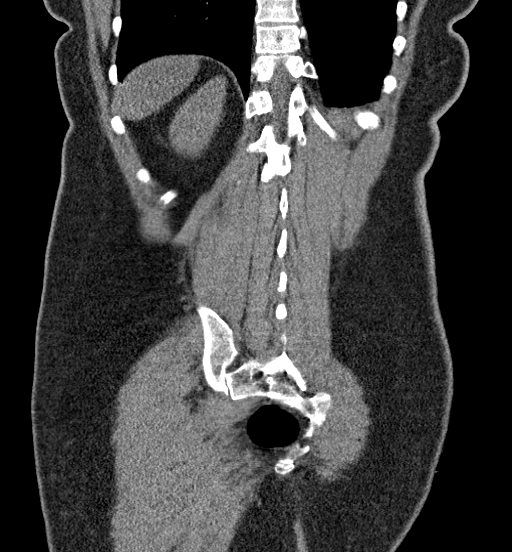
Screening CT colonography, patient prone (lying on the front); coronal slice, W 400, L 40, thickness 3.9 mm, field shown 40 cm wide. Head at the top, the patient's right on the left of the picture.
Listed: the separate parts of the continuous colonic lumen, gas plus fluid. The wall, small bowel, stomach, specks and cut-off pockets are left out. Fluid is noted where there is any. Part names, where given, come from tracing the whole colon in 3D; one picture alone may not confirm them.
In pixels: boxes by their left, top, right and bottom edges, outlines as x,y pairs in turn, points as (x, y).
One piece of colon lumen.
| Part | Side | Place | Width |
| --- | --- | --- | --- |
| rectosigmoid region | near the midline | (l=251, t=409, r=293, b=444) | 2.7 cm |